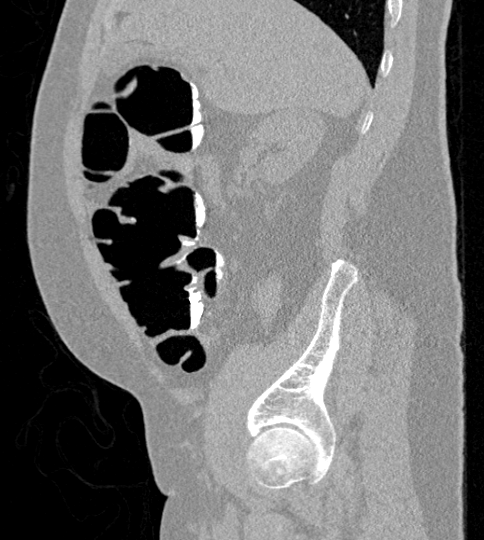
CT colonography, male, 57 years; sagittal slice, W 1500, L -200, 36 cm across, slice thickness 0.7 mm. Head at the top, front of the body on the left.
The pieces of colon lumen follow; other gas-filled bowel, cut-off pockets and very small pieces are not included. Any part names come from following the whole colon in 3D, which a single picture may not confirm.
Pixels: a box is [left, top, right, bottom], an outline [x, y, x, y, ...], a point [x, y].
Position: supine (lying on the back), as the fluid layers on the back side.
The plane lies 7 cm right of the midline. The open lumen of the colon shows in 6 places.
1. Loop of colon: [82, 113, 131, 169]; 3.4 cm wide; gas only.
2. Loop of colon: [84, 171, 109, 181]; 0.6 cm wide; gas only.
3. Loop of colon: outline [147, 176, 163, 181, 156, 188, 163, 194, 185, 186, 203, 202, 204, 219, 194, 247, 179, 247, 157, 266, 173, 267, 175, 272, 196, 277, 193, 291, 200, 293, 202, 312, 193, 329, 168, 328, 147, 334, 147, 327, 139, 325, 121, 294, 120, 288, 132, 280, 118, 280, 111, 272, 117, 268, 104, 260, 98, 247, 109, 246, 113, 240, 97, 237, 93, 231, 92, 219, 100, 209, 114, 212, 122, 225, 136, 223, 134, 216, 122, 213, 121, 206, 109, 203, 118, 189, 129, 188, 129, 183]; 4.5 cm wide; 10% of it is fluid, contrast-tagged, about 1560 HU, up to 15 mm deep, fluid at [179, 193, 204, 248] and [183, 276, 202, 328].
4. Loop of colon: [116, 66, 200, 135]; 4.3 cm wide; about 5% fluid, tagged (980 HU), up to 9 mm deep, fluid at [189, 84, 200, 126].
5. Loop of colon: outline [192, 128, 202, 128, 202, 135, 194, 148, 190, 148, 186, 151, 180, 152, 173, 151, 166, 149, 158, 141, 165, 137, 180, 134, 183, 131, 190, 130]; 1.4 cm wide; about 30% fluid, contrast-tagged, about 1000 HU, up to 10 mm deep, fluid at [189, 128, 202, 148].
6. Loop of colon: [160, 171, 180, 181]; 0.6 cm wide; no fluid.